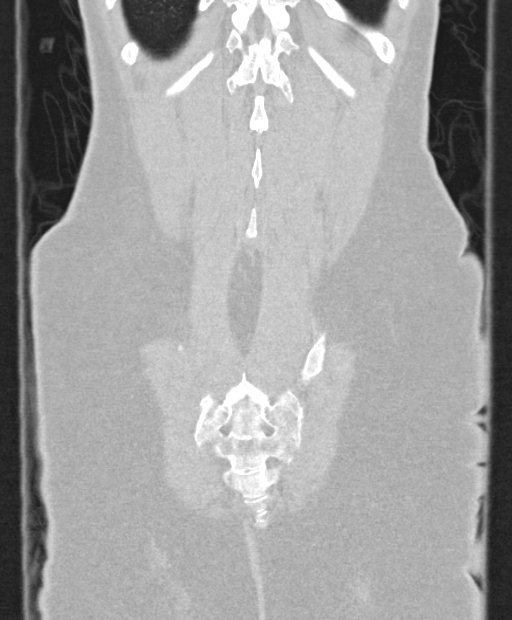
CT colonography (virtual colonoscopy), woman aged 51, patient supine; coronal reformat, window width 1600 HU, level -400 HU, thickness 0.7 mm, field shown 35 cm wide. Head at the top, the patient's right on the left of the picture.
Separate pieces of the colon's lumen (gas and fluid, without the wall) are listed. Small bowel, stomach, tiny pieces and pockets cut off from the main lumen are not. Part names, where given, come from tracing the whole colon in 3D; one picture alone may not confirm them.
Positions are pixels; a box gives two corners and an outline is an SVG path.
The open lumen of the colon shows in one place.
Upper rectum or lowest sigmoid colon, near the midline, at x1=228 y1=456 x2=271 y2=490: 2.1 cm wide, fluid-filled, almost no gas, tagged bright, near 360 HU.